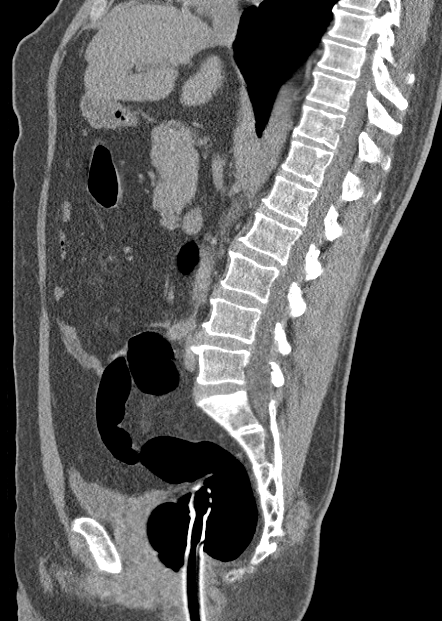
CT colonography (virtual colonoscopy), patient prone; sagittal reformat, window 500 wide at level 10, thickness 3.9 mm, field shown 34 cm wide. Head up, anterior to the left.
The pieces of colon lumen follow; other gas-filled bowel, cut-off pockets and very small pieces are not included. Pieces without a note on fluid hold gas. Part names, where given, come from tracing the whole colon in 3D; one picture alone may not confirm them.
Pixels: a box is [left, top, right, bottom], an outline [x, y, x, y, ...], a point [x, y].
The plane lies in the midline. 6 separate pieces of colon lumen.
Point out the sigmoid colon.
Outline [121, 359, 127, 370, 129, 387, 123, 403, 122, 416, 115, 427, 128, 436, 129, 449, 135, 456, 134, 462, 129, 463, 115, 456, 106, 445, 97, 417, 98, 392, 104, 372, 115, 361], 2.2 cm wide; [128, 333, 177, 393], 3.1 cm wide; stretch from the rectum to the sigmoid colon, outline [158, 438, 192, 445, 212, 444, 243, 468, 256, 515, 250, 539, 232, 559, 222, 560, 210, 554, 202, 543, 213, 510, 210, 504, 214, 502, 210, 496, 212, 488, 205, 483, 217, 472, 207, 471, 179, 482, 164, 479, 143, 462, 145, 446], 3.6 cm wide, gas, with bright residue at its wall.
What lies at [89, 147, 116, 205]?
Transverse colon, 2.1 cm wide.
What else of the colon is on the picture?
Rectum, [149, 503, 188, 569], 2.9 cm wide, gas, with bright residue at its wall.
Colon, [196, 487, 207, 499], 0.5 cm wide.